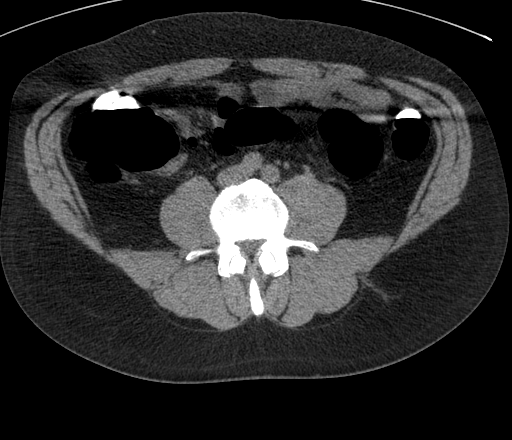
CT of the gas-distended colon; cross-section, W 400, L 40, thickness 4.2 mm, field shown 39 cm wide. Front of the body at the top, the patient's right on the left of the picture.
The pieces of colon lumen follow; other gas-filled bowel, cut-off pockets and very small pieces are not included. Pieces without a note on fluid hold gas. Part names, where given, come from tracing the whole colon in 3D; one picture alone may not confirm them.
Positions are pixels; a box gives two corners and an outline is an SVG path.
The fluid lies against the anterior wall of the bowel, so the patient is prone (lying on the front).
Level: about 1 cm above the iliac crests. Colon lumen: 5 pieces.
1. Colonic loop, on the patient's right: outline M86 117L104 157L114 172L110 176L100 175L101 169H96L93 166L95 161L80 154L75 147L73 135L76 123L80 119Z; 1.7 cm wide.
2. Colonic loop, on the patient's right: x1=95 y1=92 x2=176 y2=168; 4.2 cm wide; about 15% fluid, tagged bright, near 1050 HU, up to 16 mm deep, fluid at x1=95 y1=92 x2=141 y2=112.
3. Colonic loop, near the midline: x1=227 y1=109 x2=288 y2=143; 2.5 cm wide.
4. Colonic loop, on the patient's left: x1=322 y1=112 x2=381 y2=174; 3.3 cm wide.
5. Colonic loop, on the patient's left: x1=394 y1=109 x2=427 y2=157; 2.0 cm wide; fluid fills about 20%, tagged (1210 HU), up to 9 mm deep, fluid at x1=398 y1=109 x2=419 y2=120.